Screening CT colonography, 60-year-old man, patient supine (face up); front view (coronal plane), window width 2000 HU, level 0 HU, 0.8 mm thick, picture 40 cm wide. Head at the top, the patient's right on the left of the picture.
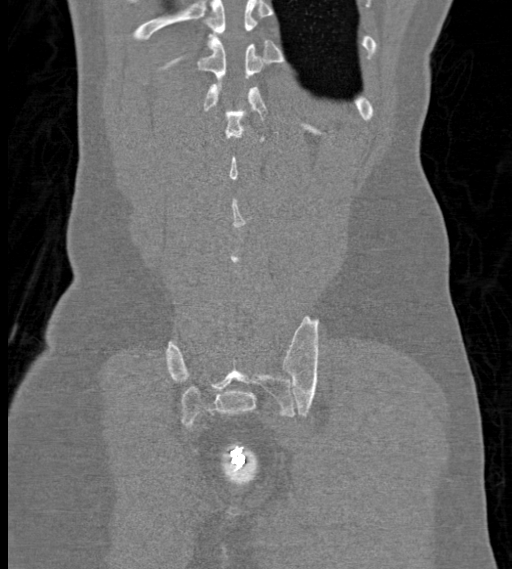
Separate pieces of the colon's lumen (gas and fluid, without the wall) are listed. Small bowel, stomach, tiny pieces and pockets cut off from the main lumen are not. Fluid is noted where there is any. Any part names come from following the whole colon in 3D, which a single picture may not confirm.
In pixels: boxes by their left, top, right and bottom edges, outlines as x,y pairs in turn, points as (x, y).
One piece of colon lumen.
Colonic loop, near the midline, at (l=221, t=445, r=257, b=484): 2.6 cm wide, filled with fluid, tagged (630 HU).